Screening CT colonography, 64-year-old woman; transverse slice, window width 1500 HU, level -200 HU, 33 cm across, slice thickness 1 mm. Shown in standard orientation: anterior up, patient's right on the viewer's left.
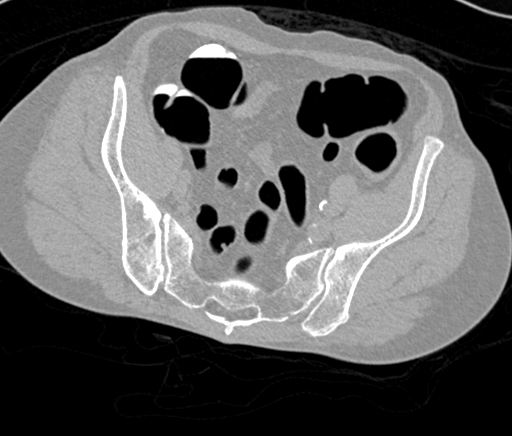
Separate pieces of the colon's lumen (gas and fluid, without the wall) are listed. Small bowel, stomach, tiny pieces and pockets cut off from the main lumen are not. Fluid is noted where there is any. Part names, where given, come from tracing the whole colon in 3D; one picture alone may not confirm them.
Positions are pixels; a box gives two corners and an outline is an SVG path.
The fluid lies against the anterior wall of the bowel, so the patient is prone (face down).
The slice lies about 6 cm below the iliac crests. Colon lumen: 7 pieces.
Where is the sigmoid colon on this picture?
Near the midline, x1=245 y1=212 x2=267 y2=241, 1.2 cm wide; near the midline, x1=260 y1=181 x2=279 y2=208, 1.1 cm wide; on the patient's left, x1=279 y1=166 x2=304 y2=223, 1.4 cm wide.
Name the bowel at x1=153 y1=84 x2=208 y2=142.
Cecum, 2.7 cm wide, 15% of it is fluid, tagged bright, near 940 HU, up to 10 mm deep, fluid at x1=154 y1=84 x2=188 y2=99.
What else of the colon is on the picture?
Transverse colon, on the patient's right, x1=181 y1=44 x2=241 y2=108, 3.4 cm wide, about 20% fluid, tagged (1650 HU), up to 12 mm deep, fluid at x1=190 y1=44 x2=236 y2=61.
Transverse colon, on the patient's left, x1=297 y1=75 x2=404 y2=137, 3.4 cm wide.
Junction of the sigmoid and descending colon, on the patient's left, x1=356 y1=134 x2=395 y2=171, 2.1 cm wide.